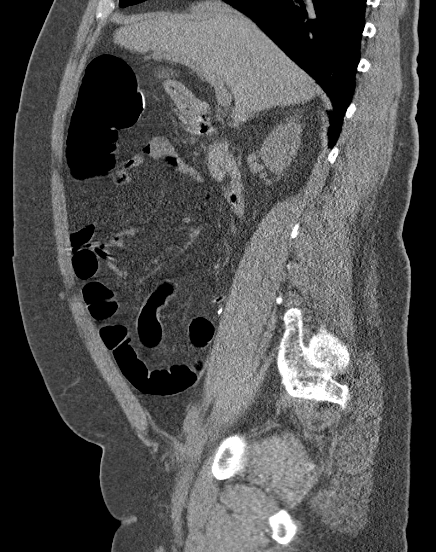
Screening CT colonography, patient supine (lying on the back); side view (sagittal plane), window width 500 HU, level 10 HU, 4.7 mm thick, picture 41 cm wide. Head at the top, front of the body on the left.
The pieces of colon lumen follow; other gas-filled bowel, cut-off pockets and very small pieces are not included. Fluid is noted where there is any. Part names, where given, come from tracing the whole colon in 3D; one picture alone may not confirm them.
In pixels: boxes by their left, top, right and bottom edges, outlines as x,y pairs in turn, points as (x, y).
The plane lies 5 cm right of the midline. Colon lumen: one piece.
| Part | Place | Width | Content |
| --- | --- | --- | --- |
| transverse colon near the hepatic flexure | outline (105,55,129,68,135,83,134,95,140,96,141,106,131,124,122,126,114,120,108,127,116,133,115,140,108,143,114,147,107,153,112,165,85,175,70,166,69,130,86,70,92,61) | 5.0 cm | gas, with bright residue at its wall |